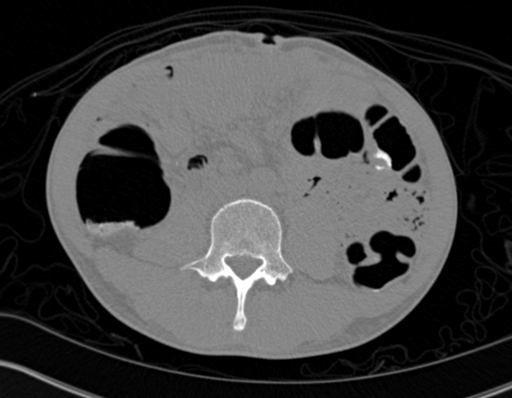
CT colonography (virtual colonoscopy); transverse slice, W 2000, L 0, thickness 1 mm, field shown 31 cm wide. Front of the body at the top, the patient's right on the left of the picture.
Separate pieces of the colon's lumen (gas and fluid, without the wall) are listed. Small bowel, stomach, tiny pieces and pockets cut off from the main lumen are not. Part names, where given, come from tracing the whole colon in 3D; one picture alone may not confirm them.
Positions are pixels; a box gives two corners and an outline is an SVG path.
The fluid lies against the back wall of the bowel, so the patient is supine.
Level: about 2 cm above the iliac crests. Colon lumen: 7 pieces.
| Part | Side | Place | Width | Content |
| --- | --- | --- | --- | --- |
| ascending colon | on the patient's right | x1=77 y1=126 x2=169 y2=233 | 4.5 cm | fluid fills about 5%, near 180 HU, up to 9 mm deep, fluid at x1=83 y1=220 x2=133 y2=233 |
| sigmoid colon | on the patient's left | x1=292 y1=113 x2=362 y2=157 | 2.4 cm | no fluid |
| descending colon | on the patient's left | x1=347 y1=243 x2=365 y2=263 | 1.0 cm | no fluid |
| descending colon | on the patient's left | outline M380 232L408 238L414 246V252L409 256L396 250L395 258L400 263L406 264L407 268L381 286L372 287L355 281L354 275L357 268L372 266L382 260V254L374 250L370 244L372 237Z | 1.4 cm | gas only |
| transverse colon | on the patient's left | x1=366 y1=106 x2=386 y2=124 | 0.8 cm | filled with gas |
| transverse colon | on the patient's left | outline M392 117H395L404 128L414 148L413 157L399 169L392 167V158L387 152V159L379 157V152L382 149L374 136V132Z | 1.9 cm | 5% of it is fluid, tagged bright, near 890 HU, up to 6 mm deep, fluid at x1=379 y1=150 x2=387 y2=159 |
| transverse colon | on the patient's left | x1=403 y1=166 x2=419 y2=181 | 0.7 cm | gas only |